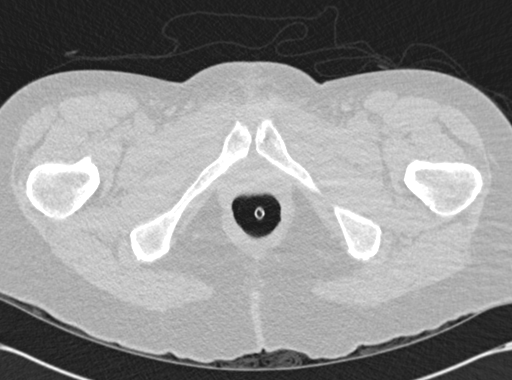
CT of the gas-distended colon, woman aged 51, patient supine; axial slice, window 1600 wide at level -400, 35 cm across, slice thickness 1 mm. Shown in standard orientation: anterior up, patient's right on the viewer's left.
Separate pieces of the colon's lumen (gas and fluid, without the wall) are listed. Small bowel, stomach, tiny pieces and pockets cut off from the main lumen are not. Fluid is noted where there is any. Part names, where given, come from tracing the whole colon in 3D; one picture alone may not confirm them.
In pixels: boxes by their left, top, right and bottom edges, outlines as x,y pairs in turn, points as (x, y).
Height: about 20 cm below the iliac crests. One piece of colon lumen.
Rectum, near the midline, at (l=232, t=195, r=279, b=235): 2.6 cm wide.